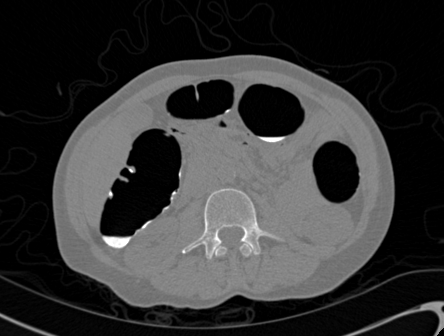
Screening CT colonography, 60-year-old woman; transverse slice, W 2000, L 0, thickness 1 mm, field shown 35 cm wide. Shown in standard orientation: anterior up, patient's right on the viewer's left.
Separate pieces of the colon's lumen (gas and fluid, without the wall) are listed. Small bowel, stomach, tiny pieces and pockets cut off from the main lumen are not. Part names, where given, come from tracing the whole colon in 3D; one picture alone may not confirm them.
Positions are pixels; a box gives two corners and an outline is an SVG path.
Patient supine (lying on the back): fluid settles along the back wall.
Height: about 6 cm above the top of the iliac crests. 4 separate pieces of colon lumen.
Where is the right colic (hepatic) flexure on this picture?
On the patient's right, outline M152 129L164 131L166 137L172 136L178 144V185L159 213L136 228L124 246L113 247L102 237L104 207L114 195L115 181H129L121 171L126 168L131 174L136 172L135 166L127 163L134 141Z, 3.7 cm wide, 5% of it is fluid, contrast-tagged, about 1020 HU, up to 12 mm deep, fluid at x1=102 y1=234 x2=131 y2=248.
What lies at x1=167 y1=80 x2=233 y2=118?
Transverse colon, 2.5 cm wide, filled with gas.
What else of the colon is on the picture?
Transverse colon, on the patient's left, x1=238 y1=84 x2=303 y2=141, 4.0 cm wide, about 5% fluid, tagged bright, near 1110 HU, up to 5 mm deep, fluid at x1=259 y1=136 x2=285 y2=141.
Descending colon, on the patient's left, x1=313 y1=142 x2=358 y2=201, 3.3 cm wide, filled with gas.